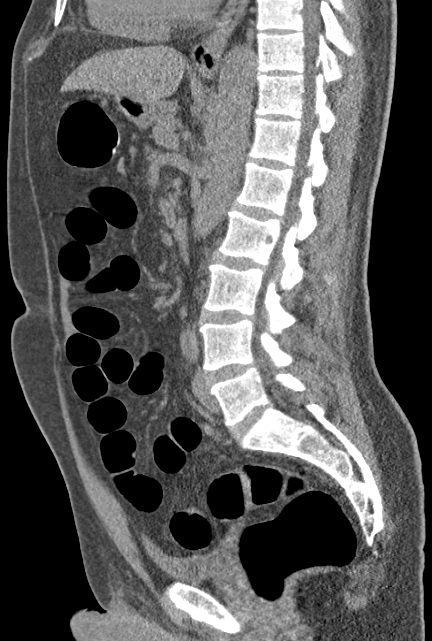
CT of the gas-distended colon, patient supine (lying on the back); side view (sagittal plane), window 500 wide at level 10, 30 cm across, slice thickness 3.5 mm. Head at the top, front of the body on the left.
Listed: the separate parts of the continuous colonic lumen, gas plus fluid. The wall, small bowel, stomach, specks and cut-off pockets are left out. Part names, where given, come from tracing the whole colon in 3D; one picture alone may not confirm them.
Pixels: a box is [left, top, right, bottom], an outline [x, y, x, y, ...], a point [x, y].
The plane lies in the midline. Colon lumen: 5 pieces.
1. Transverse colon: [59, 104, 116, 166]; 3.6 cm wide; gas only.
2. Sigmoid colon: [171, 513, 208, 548]; 2.0 cm wide; gas-filled, no fluid.
3. Sigmoid colon: [208, 474, 242, 517]; 2.2 cm wide; filled with gas.
4. Rectum: outline [309, 493, 328, 496, 348, 522, 354, 539, 352, 556, 344, 564, 297, 567, 280, 579, 277, 594, 260, 594, 242, 557, 244, 535, 251, 527, 275, 521, 289, 504]; 4.7 cm wide; filled with gas.
5. Rectosigmoid region: [252, 468, 279, 502]; 1.8 cm wide; gas-filled, no fluid.